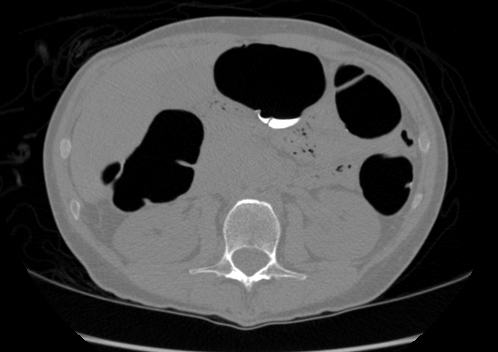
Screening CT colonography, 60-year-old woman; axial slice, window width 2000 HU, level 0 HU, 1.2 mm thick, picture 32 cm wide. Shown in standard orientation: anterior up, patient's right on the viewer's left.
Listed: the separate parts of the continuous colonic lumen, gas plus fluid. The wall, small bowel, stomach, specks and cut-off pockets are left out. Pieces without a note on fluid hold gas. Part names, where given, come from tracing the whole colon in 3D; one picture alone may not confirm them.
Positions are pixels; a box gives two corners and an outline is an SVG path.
Patient supine (lying on the back): fluid settles along the posterior wall.
The slice lies about 8 cm above the top of the iliac crests. 6 separate pieces of colon lumen.
| Part | Side | Place | Width | Content |
| --- | --- | --- | --- | --- |
| right colic (hepatic) flexure running into the ascending colon | on the patient's right | x1=103 y1=163 x2=119 y2=182 | 0.7 cm | gas |
| transverse colon running into the right colic (hepatic) flexure | on the patient's right | outline M166 110L191 113L202 127L195 161L175 160L192 169L189 186L172 199L152 201L143 197L141 206L124 210L113 200L114 184L156 116Z | 3.4 cm | gas |
| transverse colon | near the midline | x1=214 y1=44 x2=324 y2=127 | 4.4 cm | about 5% fluid, contrast-tagged, about 1420 HU, up to 8 mm deep, fluid at x1=260 y1=116 x2=299 y2=127 |
| transverse colon near the splenic flexure | on the patient's left | x1=335 y1=66 x2=362 y2=85 | 1.0 cm | gas |
| transverse colon near the splenic flexure | on the patient's left | x1=336 y1=76 x2=400 y2=137 | 3.5 cm | gas |
| descending colon near the splenic flexure | on the patient's left | x1=360 y1=155 x2=411 y2=214 | 2.9 cm | gas |